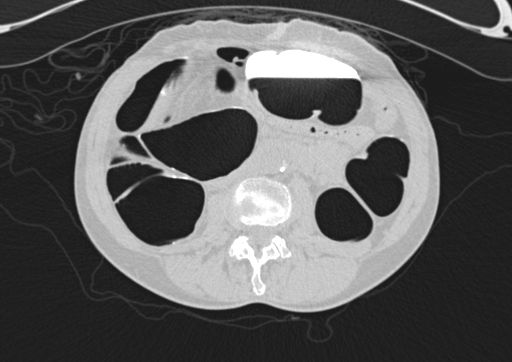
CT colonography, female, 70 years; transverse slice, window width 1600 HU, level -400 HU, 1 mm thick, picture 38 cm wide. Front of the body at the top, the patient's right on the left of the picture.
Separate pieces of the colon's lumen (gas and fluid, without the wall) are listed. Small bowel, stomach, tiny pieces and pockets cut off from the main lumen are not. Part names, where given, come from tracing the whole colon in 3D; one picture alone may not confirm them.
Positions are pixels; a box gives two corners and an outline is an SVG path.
The fluid lies against the anterior wall of the bowel, so the patient is prone (face down).
The slice lies about 5 cm above the iliac crests. 8 separate pieces of colon lumen.
1. Ascending colon, on the patient's right: x1=107 y1=163 x2=203 y2=245; 4.8 cm wide; gas, with bright residue at its wall.
2. Transverse colon, on the patient's right: outline M174 60L184 61L178 67V72L173 71L162 85L143 122L134 130H122L117 124V114L134 91L137 82L159 65Z; 2.0 cm wide; gas only.
3. Transverse colon near the right colic (hepatic) flexure, on the patient's right: x1=122 y1=136 x2=147 y2=155; 0.9 cm wide; no fluid.
4. Transverse colon, on the patient's right: x1=141 y1=109 x2=256 y2=180; 4.7 cm wide; gas only.
5. Transverse colon, on the patient's right: x1=217 y1=69 x2=233 y2=90; 1.2 cm wide; no fluid.
6. Transverse colon, on the patient's left: x1=247 y1=48 x2=360 y2=124; 5.0 cm wide; about 45% fluid, tagged bright, near 1470 HU, up to 25 mm deep, fluid at x1=247 y1=48 x2=357 y2=81.
7. Descending colon, on the patient's left: x1=315 y1=188 x2=371 y2=240; 3.4 cm wide; no fluid.
8. Transverse colon, on the patient's left: x1=346 y1=137 x2=408 y2=215; 3.3 cm wide; gas only.
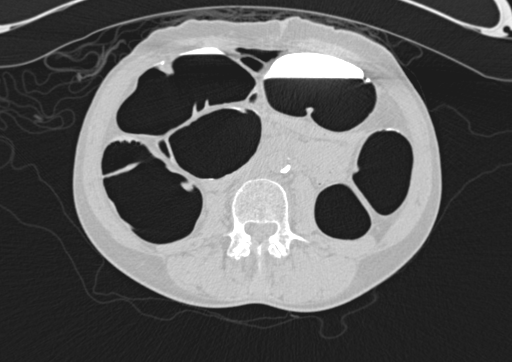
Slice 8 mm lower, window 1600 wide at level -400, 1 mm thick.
Colon lumen: 6 pieces.
1. Ascending colon, on the patient's right: outline M119 136L133 137L168 171L182 176L185 180L179 184L185 191H199L201 207L189 233L168 242H152L138 235L121 217L104 179L128 172L141 162H130L103 173L104 152L120 141L116 139Z; 4.9 cm wide; a little fluid, up to 4 mm deep, fluid at x1=116 y1=136 x2=134 y2=141.
2. Transverse colon, on the patient's right: outline M204 48L217 49V55L227 57L252 77L254 84L243 99L210 104L206 98L199 110L194 102L188 118L160 134L128 132L119 126L118 111L146 71L155 68L166 76L172 75L176 59Z; 4.1 cm wide; under 5% fluid, contrast-tagged, about 740 HU, up to 5 mm deep, fluid at x1=190 y1=48 x2=219 y2=54.
3. Transverse colon, on the patient's right: x1=169 y1=109 x2=260 y2=177; 4.6 cm wide; gas only.
4. Transverse colon, on the patient's left: x1=265 y1=51 x2=375 y2=130; 4.2 cm wide; 35% of it is fluid, tagged (1850 HU), up to 23 mm deep, fluid at x1=266 y1=51 x2=363 y2=81.
5. Descending colon, on the patient's left: x1=315 y1=184 x2=370 y2=238; 3.5 cm wide; gas only.
6. Transverse colon, on the patient's left: x1=353 y1=131 x2=412 y2=214; 3.9 cm wide; gas-filled, no fluid.
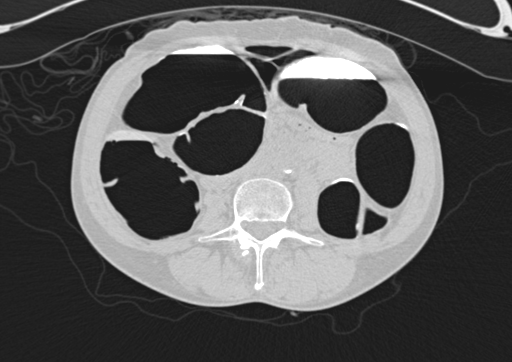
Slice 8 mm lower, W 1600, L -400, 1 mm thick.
7 separate pieces of colon lumen.
1. Ascending colon, on the patient's right: x1=100 y1=131 x2=198 y2=238; 4.9 cm wide; 5% of it is fluid, about 150 HU, up to 8 mm deep, fluid at x1=109 y1=131 x2=149 y2=141.
2. Transverse colon, on the patient's right: outline M212 45L226 49L227 55L236 56L254 74L262 89L264 110L244 105L246 95L241 93L229 104L200 111L172 132L143 130L125 121L124 111L142 86L145 71L179 50Z; 4.8 cm wide; fluid fills about 5%, tagged (730 HU), up to 7 mm deep, fluid at x1=177 y1=45 x2=228 y2=54.
3. Transverse colon, on the patient's right: x1=174 y1=110 x2=263 y2=174; 4.3 cm wide; gas only.
4. Transverse colon, on the patient's left: x1=279 y1=55 x2=386 y2=132; 5.2 cm wide; fluid fills about 30%, contrast-tagged, about 1950 HU, up to 20 mm deep, fluid at x1=284 y1=55 x2=372 y2=81.
5. Descending colon, on the patient's left: x1=318 y1=178 x2=358 y2=237; 3.0 cm wide; gas-filled; some tagged residue lies along the wall.
6. Transverse colon, on the patient's left: x1=356 y1=124 x2=413 y2=207; 4.2 cm wide; gas, with bright residue at its wall.
7. Descending colon, on the patient's left: outline M367 210L383 217L386 220L381 227L371 232L363 233Z; 1.2 cm wide; no fluid.